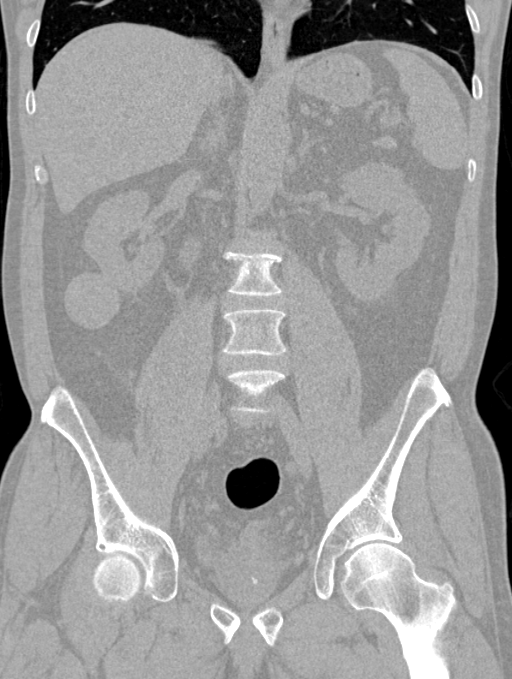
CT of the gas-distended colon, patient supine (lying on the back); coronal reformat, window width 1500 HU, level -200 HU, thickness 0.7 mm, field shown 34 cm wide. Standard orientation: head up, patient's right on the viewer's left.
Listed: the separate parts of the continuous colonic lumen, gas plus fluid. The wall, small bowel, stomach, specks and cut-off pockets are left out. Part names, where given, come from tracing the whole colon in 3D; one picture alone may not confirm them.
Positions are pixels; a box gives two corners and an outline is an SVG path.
One piece of colon lumen.
1. Rectosigmoid region, near the midline: x1=226 y1=459 x2=278 y2=507; 2.7 cm wide; no fluid.